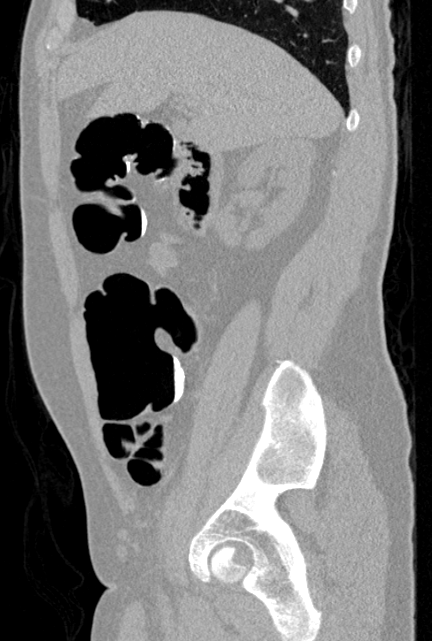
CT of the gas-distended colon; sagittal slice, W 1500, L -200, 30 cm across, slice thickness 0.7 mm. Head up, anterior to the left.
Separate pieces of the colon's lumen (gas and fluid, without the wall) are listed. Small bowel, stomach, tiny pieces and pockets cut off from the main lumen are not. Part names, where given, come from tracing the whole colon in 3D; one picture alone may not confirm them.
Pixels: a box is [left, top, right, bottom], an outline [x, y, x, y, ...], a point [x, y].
The fluid lies against the posterior wall of the bowel, so the patient is supine.
The plane lies 7 cm right of the midline. 3 separate pieces of colon lumen.
1. Right colic (hepatic) flexure: outline [119, 114, 134, 115, 141, 129, 147, 124, 159, 124, 176, 142, 170, 154, 173, 166, 161, 176, 165, 169, 162, 167, 145, 174, 139, 172, 136, 167, 139, 162, 134, 161, 137, 152, 121, 157, 125, 174, 121, 177, 115, 173, 114, 179, 107, 177, 103, 184, 107, 188, 122, 186, 130, 194, 128, 199, 103, 189, 79, 189, 71, 170, 72, 162, 82, 157, 76, 150, 81, 132, 100, 117, 112, 119]; 3.2 cm wide; gas, with bright residue at its wall.
2. Transverse colon: [73, 204, 146, 252]; 2.9 cm wide; about 5% fluid, tagged (1130 HU), up to 5 mm deep, fluid at [140, 209, 146, 233].
3. Cecum: [84, 274, 195, 419]; 5.0 cm wide; under 5% fluid, contrast-tagged, about 960 HU, up to 9 mm deep, fluid at [171, 356, 183, 402].